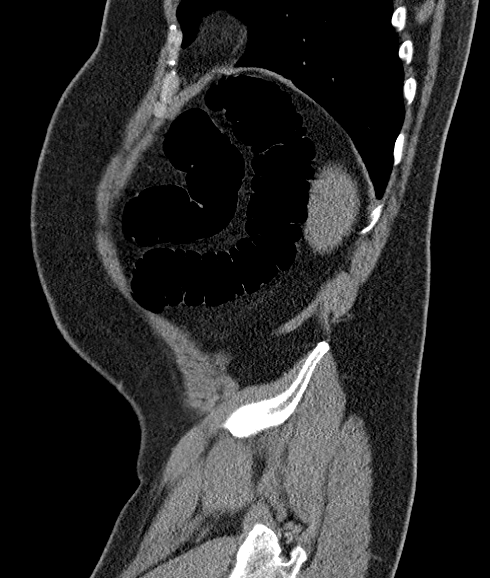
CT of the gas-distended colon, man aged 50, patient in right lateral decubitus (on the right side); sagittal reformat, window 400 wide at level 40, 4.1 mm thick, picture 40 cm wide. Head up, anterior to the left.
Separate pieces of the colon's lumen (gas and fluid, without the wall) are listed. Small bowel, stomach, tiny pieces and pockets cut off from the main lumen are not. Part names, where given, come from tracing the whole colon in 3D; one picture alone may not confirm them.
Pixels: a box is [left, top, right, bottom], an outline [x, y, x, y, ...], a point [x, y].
The plane lies 11 cm left of the midline. Colon lumen: 3 pieces.
| Part | Place | Width | Content |
| --- | --- | --- | --- |
| transverse colon | outline [190, 109, 203, 111, 242, 159, 242, 177, 232, 215, 209, 235, 176, 243, 170, 239, 162, 241, 156, 234, 152, 244, 140, 244, 126, 229, 125, 212, 133, 200, 140, 202, 139, 195, 144, 190, 154, 188, 158, 192, 161, 186, 176, 186, 186, 193, 190, 203, 204, 208, 191, 195, 189, 188, 193, 185, 187, 182, 187, 175, 200, 169, 194, 168, 192, 162, 188, 170, 176, 167, 170, 160, 173, 153, 168, 154, 165, 149, 174, 122] | 3.9 cm | no fluid |
| descending colon running into the left colic (splenic) flexure | outline [240, 76, 274, 85, 276, 96, 285, 93, 290, 100, 283, 107, 293, 108, 286, 117, 300, 118, 292, 131, 303, 128, 299, 138, 312, 147, 311, 158, 302, 160, 311, 175, 295, 179, 306, 181, 307, 188, 296, 192, 306, 193, 304, 219, 288, 222, 300, 231, 292, 242, 293, 258, 285, 268, 274, 262, 276, 272, 256, 289, 248, 291, 241, 282, 241, 293, 234, 291, 218, 304, 208, 304, 205, 294, 201, 302, 187, 303, 181, 283, 177, 303, 171, 305, 164, 293, 151, 309, 132, 288, 146, 253, 182, 251, 186, 258, 192, 252, 200, 262, 203, 255, 214, 253, 217, 262, 218, 253, 226, 253, 233, 264, 230, 251, 239, 253, 239, 242, 248, 240, 256, 248, 252, 238, 263, 235, 246, 229, 254, 218, 247, 215, 252, 195, 267, 198, 252, 187, 254, 178, 264, 177, 253, 161, 257, 156, 274, 160, 267, 152, 285, 143, 256, 152, 258, 139, 247, 144, 236, 136, 233, 127, 240, 119, 226, 115, 226, 88, 228, 79, 231, 87] | 3.7 cm | no fluid |
| left colic (splenic) flexure | [208, 82, 223, 107] | 1.1 cm | no fluid |